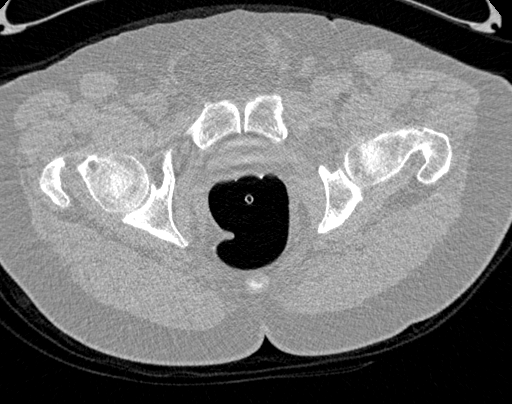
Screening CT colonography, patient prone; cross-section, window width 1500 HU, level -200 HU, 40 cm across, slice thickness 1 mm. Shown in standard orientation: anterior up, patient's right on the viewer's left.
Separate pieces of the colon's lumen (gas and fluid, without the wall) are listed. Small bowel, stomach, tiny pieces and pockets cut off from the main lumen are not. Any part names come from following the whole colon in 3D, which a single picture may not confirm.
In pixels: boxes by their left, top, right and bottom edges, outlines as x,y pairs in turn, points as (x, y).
The slice lies about 17 cm below the top of the iliac crests. One piece of colon lumen.
Rectum, near the midline, at (l=209, t=176, r=288, b=268): 4.9 cm wide, no fluid.
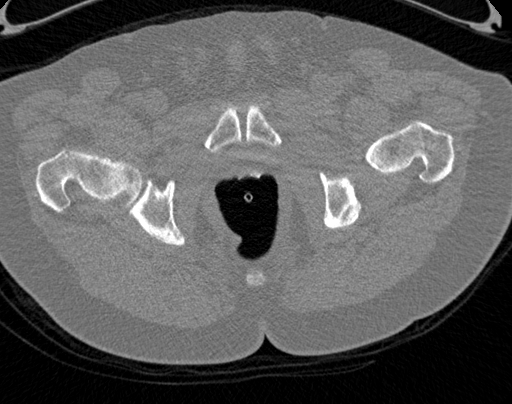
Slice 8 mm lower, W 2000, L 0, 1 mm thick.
One piece of colon lumen.
Rectum, near the midline, at (l=215, t=176, r=277, b=258): 4.2 cm wide, gas-filled; some tagged residue lies along the wall.
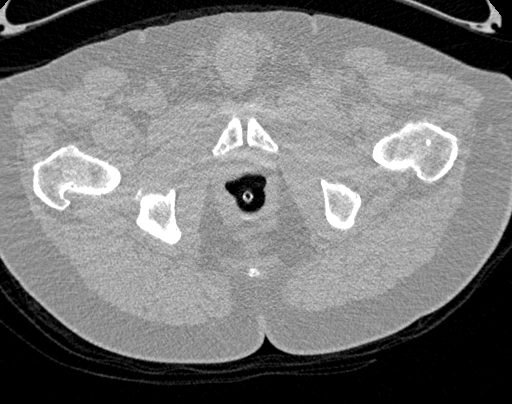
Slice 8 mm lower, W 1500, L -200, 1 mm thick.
One piece of colon lumen.
Rectum, near the midline, at outline (247,176,254,176,255,178,259,176,263,177,265,180,262,187,264,195,263,202,254,210,246,210,240,207,236,196,231,193,226,187,227,183,234,183,235,181,239,182,241,178): 2.1 cm wide, gas only.